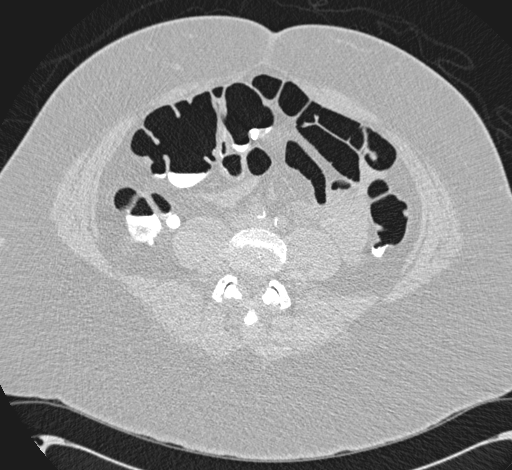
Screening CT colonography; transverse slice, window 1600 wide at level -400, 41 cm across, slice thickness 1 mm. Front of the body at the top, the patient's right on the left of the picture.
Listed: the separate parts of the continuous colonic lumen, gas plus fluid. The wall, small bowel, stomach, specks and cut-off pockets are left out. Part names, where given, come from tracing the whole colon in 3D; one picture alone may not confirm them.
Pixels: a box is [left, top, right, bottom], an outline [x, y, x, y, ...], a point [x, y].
Position: supine (face up), as the fluid layers on the posterior side.
Height: at the top of the iliac crests. Colon lumen: 6 pieces.
1. Colon, on the patient's right: outline [126, 188, 135, 193, 128, 199, 131, 212, 141, 198, 153, 215, 156, 216, 159, 212, 175, 215, 180, 220, 178, 225, 172, 229, 163, 223, 152, 242, 145, 243, 136, 239, 126, 229, 127, 221, 124, 211, 127, 208, 126, 205, 123, 204, 117, 207, 115, 204, 116, 194, 119, 190]; 2.5 cm wide; about 70% fluid, tagged bright, near 750 HU, fluid at [124, 202, 180, 243].
2. Colon, on the patient's right: outline [205, 92, 209, 94, 216, 117, 215, 145, 210, 151, 214, 159, 205, 154, 202, 159, 210, 167, 206, 174, 191, 185, 177, 186, 167, 177, 155, 175, 151, 168, 154, 161, 149, 155, 134, 152, 133, 137, 141, 129, 157, 146, 160, 140, 145, 126, 147, 116, 169, 106, 179, 118, 181, 113, 176, 104, 186, 101, 190, 105, 196, 96]; 3.9 cm wide; 10% of it is fluid, tagged (880 HU), up to 14 mm deep, fluid at [155, 170, 206, 186].
3. Colon, on the patient's right: [152, 194, 169, 211]; 0.7 cm wide; gas only.
4. Colon, near the midline: outline [237, 83, 253, 90, 261, 104, 268, 108, 272, 115, 271, 128, 267, 132, 257, 138, 252, 138, 250, 130, 247, 131, 248, 141, 244, 150, 235, 147, 233, 136, 224, 120, 228, 113, 226, 90]; 3.0 cm wide; fluid fills about 10%, tagged (2020 HU), up to 10 mm deep, fluid at [250, 126, 271, 138] and [235, 143, 247, 150].
5. Colon, on the patient's left: [368, 181, 387, 196]; 1.0 cm wide; no fluid.
6. Colon, on the patient's left: [371, 195, 406, 247]; 2.2 cm wide; gas-filled; some tagged residue lies along the wall.